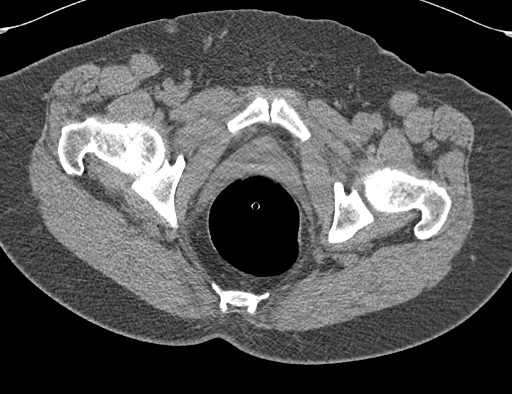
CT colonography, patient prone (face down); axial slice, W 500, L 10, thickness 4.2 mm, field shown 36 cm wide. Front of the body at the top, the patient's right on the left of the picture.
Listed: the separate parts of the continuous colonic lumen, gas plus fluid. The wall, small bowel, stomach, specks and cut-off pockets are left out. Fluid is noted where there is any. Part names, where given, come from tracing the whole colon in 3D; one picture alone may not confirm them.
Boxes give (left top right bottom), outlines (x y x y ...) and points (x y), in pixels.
Height: about 15 cm below the iliac crests. Colon lumen: one piece.
1. Rectum, near the midline: (210 179 297 274); 6.1 cm wide.